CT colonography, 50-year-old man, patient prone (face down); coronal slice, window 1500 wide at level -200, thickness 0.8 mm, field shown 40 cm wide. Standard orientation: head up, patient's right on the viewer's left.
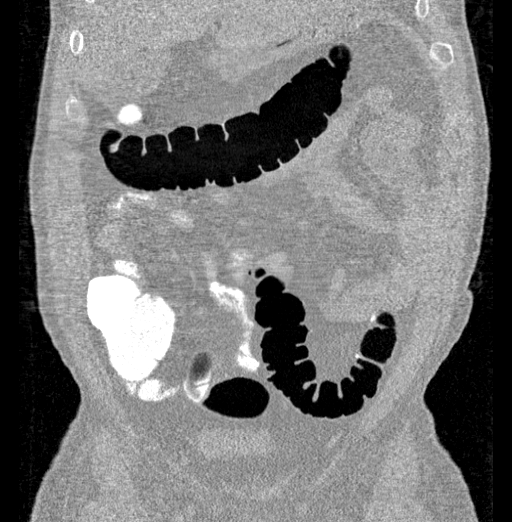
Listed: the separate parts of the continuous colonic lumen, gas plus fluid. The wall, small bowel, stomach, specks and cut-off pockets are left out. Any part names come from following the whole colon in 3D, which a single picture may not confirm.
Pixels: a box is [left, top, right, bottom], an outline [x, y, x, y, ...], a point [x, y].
7 separate pieces of colon lumen.
| Part | Side | Place | Width | Content |
| --- | --- | --- | --- | --- |
| cecum | on the patient's right | [87, 274, 174, 381] | 5.5 cm | filled with fluid, tagged (870 HU) |
| transverse colon | across the midline | outline [334, 47, 340, 58, 347, 50, 349, 59, 340, 101, 329, 115, 322, 113, 326, 126, 306, 146, 293, 139, 297, 152, 284, 162, 277, 157, 277, 167, 264, 170, 259, 163, 257, 176, 237, 182, 232, 175, 230, 185, 206, 177, 194, 188, 145, 189, 123, 182, 107, 166, 100, 145, 109, 131, 119, 134, 113, 152, 113, 142, 106, 146, 110, 154, 123, 153, 120, 145, 128, 136, 141, 139, 145, 154, 146, 139, 163, 136, 171, 151, 169, 134, 181, 127, 193, 129, 195, 142, 197, 129, 218, 125, 226, 142, 227, 121, 258, 116, 261, 105, 304, 68, 324, 58, 335, 68] | 4.2 cm | a little fluid, fluid at [112, 139, 119, 152] |
| transverse colon near the right colic (hepatic) flexure | on the patient's right | [117, 103, 142, 124] | 1.7 cm | filled with fluid, tagged (720 HU) |
| sigmoid colon | on the patient's right | outline [200, 354, 207, 355, 205, 358, 207, 361, 199, 370, 208, 376, 208, 380, 195, 385, 206, 387, 202, 398, 195, 400, 191, 398, 187, 391, 185, 390, 184, 384, 191, 373, 195, 370, 195, 367, 198, 364, 199, 359, 198, 355] | 1.1 cm | about 75% fluid, tagged (300 HU), fluid at [184, 373, 208, 398] |
| sigmoid colon | near the midline | [204, 378, 268, 417] | 3.0 cm | gas-filled, no fluid |
| sigmoid colon | on the patient's left | outline [268, 276, 280, 282, 282, 294, 301, 302, 298, 324, 307, 331, 294, 345, 305, 346, 307, 355, 293, 364, 312, 362, 314, 377, 301, 386, 315, 384, 312, 402, 326, 381, 336, 385, 342, 399, 341, 382, 355, 381, 353, 366, 364, 368, 359, 359, 379, 368, 374, 393, 363, 393, 352, 413, 332, 418, 304, 413, 268, 380, 276, 371, 268, 370, 261, 344, 272, 328, 255, 318, 261, 300, 256, 289] | 2.9 cm | gas-filled, no fluid |
| sigmoid colon | on the patient's left | outline [385, 313, 390, 315, 392, 318, 393, 324, 391, 325, 391, 328, 395, 339, 392, 343, 393, 345, 390, 349, 390, 354, 382, 361, 363, 355, 361, 345, 365, 335, 369, 331, 375, 328, 380, 330, 386, 330, 389, 328, 387, 324, 380, 322, 378, 319, 378, 317, 381, 315, 383, 316] | 2.2 cm | gas only |